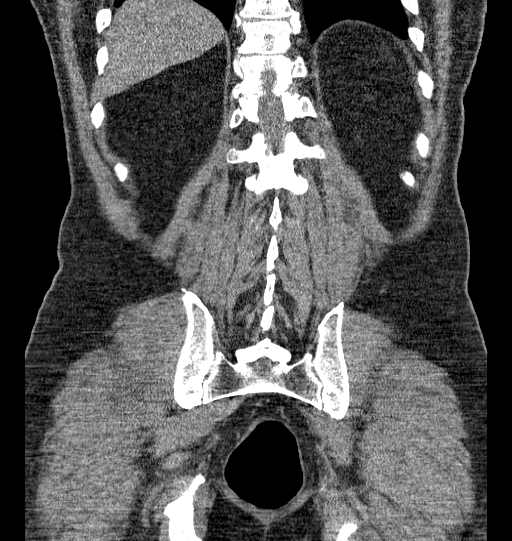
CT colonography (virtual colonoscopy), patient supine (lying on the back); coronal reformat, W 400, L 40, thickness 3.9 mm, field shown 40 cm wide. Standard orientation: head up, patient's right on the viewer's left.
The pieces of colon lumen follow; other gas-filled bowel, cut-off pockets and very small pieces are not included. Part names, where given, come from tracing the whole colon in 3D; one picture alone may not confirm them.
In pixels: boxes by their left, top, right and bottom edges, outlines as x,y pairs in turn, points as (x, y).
The open lumen of the colon shows in one place.
Rectum, near the midline, at (l=226, t=423, r=301, b=505): 5.3 cm wide, gas only.